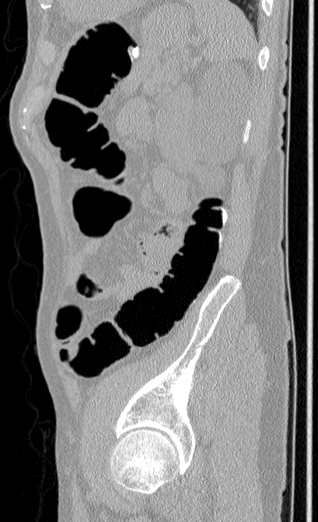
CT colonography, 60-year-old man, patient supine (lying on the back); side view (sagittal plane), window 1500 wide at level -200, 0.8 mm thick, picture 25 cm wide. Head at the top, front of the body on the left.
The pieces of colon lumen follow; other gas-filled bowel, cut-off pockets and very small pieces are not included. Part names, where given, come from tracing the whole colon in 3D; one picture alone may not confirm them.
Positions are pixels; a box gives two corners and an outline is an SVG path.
The plane lies 8 cm left of the midline. Colon lumen: 6 pieces.
1. Transverse colon: outline M53 99L78 107L84 115L93 113L96 116L95 122L86 131L99 125L106 129L108 140L99 148L103 149L113 142L116 144L124 155L120 172L106 177L95 167H74L75 157L66 161L62 159V148L51 141L46 128L45 117Z; 3.1 cm wide; gas-filled, no fluid.
2. Left colic (splenic) flexure running into the transverse colon: outline M113 23L135 45L131 43L126 48L130 60L127 74L121 77L112 72L110 77L116 81L112 82L109 93H105L94 106L58 92L57 82L71 48L82 37L89 38L87 31L95 33L97 26Z; 3.7 cm wide; gas, with bright residue at its wall.
3. Sigmoid colon: x1=56 y1=306 x2=80 y2=338; 1.7 cm wide; gas only.
4. Sigmoid colon: outline M103 322H109L112 325L119 337L129 346L128 351L104 366L97 375H81L74 370L70 362L78 354L80 343L84 339H87L93 346L96 343L92 334Z; 2.2 cm wide; filled with gas.
5. Transverse colon: x1=73 y1=187 x2=130 y2=235; 3.3 cm wide; no fluid.
6. Descending colon near the sigmoid colon: outline M210 199H217L220 204L209 208L223 209L227 217L220 227H206L218 237L217 252L205 283L167 332L159 335L156 331L149 343L134 344L116 321L118 312L146 289L165 292L160 285L166 275L175 276L169 270L173 257L184 255L179 250L185 245L189 227L197 222L193 215L204 200Z; 3.2 cm wide; a little fluid, contrast-tagged, about 820 HU, up to 6 mm deep, fluid at x1=220 y1=209 x2=227 y2=224.